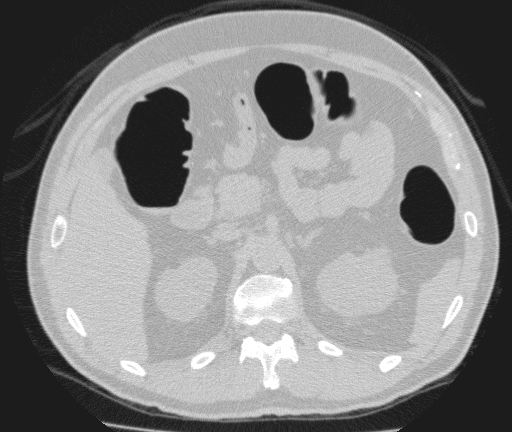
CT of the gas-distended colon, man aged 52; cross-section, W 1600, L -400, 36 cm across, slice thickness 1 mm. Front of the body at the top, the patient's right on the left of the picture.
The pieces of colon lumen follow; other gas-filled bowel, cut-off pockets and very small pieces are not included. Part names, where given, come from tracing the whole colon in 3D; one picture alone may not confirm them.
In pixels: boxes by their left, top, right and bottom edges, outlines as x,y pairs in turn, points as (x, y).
The fluid lies against the back wall of the bowel, so the patient is supine (face up).
Level: about 13 cm above the iliac crests. The open lumen of the colon shows in 4 places.
1. Right colic (hepatic) flexure, on the patient's right: (l=116, t=88, r=191, b=214); 4.5 cm wide; under 5% fluid, not tagged, about 20 HU, up to 6 mm deep, fluid at (l=145, t=206, r=174, b=214).
2. Transverse colon, near the midline: (l=255, t=63, r=312, b=139); 3.6 cm wide; gas only.
3. Transverse colon, on the patient's left: outline (318,72,321,73,321,80,323,82,329,72,341,73,344,76,347,85,347,96,352,101,352,107,349,114,341,113,333,118,329,116,331,104,326,102,327,96,323,90,322,81,320,81,318,77); 1.7 cm wide; gas-filled, no fluid.
4. Descending colon, on the patient's left: (l=400, t=166, r=453, b=243); 3.5 cm wide; gas only.